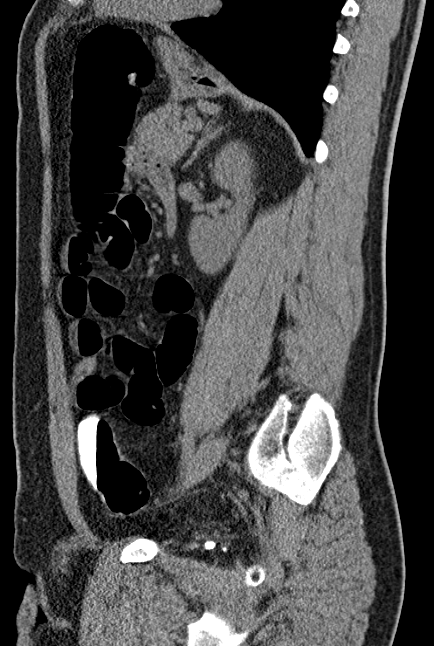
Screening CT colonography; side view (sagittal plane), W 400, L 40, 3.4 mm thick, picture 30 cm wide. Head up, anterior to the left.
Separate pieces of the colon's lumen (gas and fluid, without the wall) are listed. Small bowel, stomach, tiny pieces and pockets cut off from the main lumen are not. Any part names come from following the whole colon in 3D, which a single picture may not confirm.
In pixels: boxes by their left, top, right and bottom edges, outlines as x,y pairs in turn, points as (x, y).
Patient prone (face down): fluid settles along the front wall.
The plane lies 4 cm left of the midline. The open lumen of the colon shows in 4 places.
Transverse colon at (l=72, t=139, r=122, b=210): 2.8 cm wide, no fluid. Left colic (splenic) flexure running into the transverse colon at (l=73, t=27, r=151, b=143): 4.0 cm wide, no fluid. Transverse colon at (l=78, t=212, r=103, b=220): 0.5 cm wide, gas only. Sigmoid colon at outline (85,419,98,419,108,428,116,455,111,465,124,462,142,477,144,485,137,488,135,499,137,501,147,494,138,507,130,510,112,509,104,490,95,488,88,478,81,464,78,432,79,425): 2.5 cm wide, about 30% fluid, tagged bright, near 570 HU, up to 16 mm deep, fluid at (l=78, t=419, r=100, b=488).